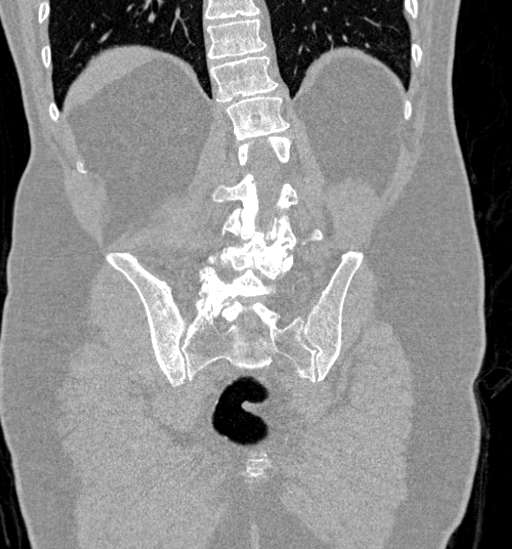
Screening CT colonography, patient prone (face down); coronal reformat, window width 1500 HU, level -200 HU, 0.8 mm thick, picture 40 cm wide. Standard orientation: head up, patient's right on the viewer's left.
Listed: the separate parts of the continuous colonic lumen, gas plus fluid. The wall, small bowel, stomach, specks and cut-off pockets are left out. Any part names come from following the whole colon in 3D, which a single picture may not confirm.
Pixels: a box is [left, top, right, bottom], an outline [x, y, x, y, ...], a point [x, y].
The open lumen of the colon shows in one place.
| Part | Side | Place | Width | Content |
| --- | --- | --- | --- | --- |
| rectum near the sigmoid colon | near the midline | [213, 378, 265, 444] | 2.5 cm | gas-filled, no fluid |